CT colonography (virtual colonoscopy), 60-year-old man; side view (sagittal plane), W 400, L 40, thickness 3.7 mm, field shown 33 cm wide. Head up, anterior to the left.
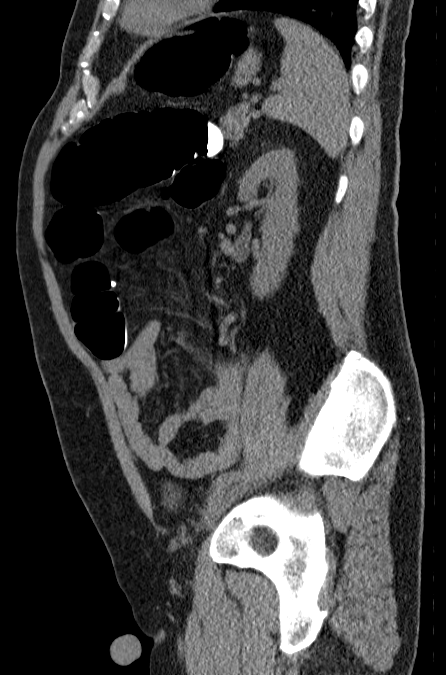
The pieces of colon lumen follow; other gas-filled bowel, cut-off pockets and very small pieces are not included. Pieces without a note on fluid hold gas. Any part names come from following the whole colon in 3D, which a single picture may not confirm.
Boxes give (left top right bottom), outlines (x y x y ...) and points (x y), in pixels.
The fluid lies against the posterior wall of the bowel, so the patient is supine.
The plane lies 7 cm left of the midline. The open lumen of the colon shows in 8 places.
Sigmoid colon at (48 207 101 258): 2.5 cm wide. Transverse colon at outline (159 110 172 110 177 116 180 111 197 114 218 130 220 148 212 153 200 153 196 148 167 176 140 183 108 201 86 204 56 196 54 170 65 149 80 150 86 133 106 121 115 125 121 115 142 113 152 119): 5.1 cm wide, about 5% fluid, tagged (1150 HU), up to 13 mm deep, fluid at (204 124 221 153). Sigmoid colon at (72 293 116 319): 1.6 cm wide. Sigmoid colon at (73 264 108 292): 1.9 cm wide. Sigmoid colon at (76 315 123 357): 2.7 cm wide. Sigmoid colon at (118 212 167 249): 2.3 cm wide. Left colic (splenic) flexure running into the transverse colon at outline (209 20 215 20 220 27 224 20 234 22 243 30 241 47 229 53 228 64 217 78 192 94 170 94 139 81 137 70 155 47 196 36 210 26 206 23): 4.0 cm wide. Sigmoid colon at outline (204 163 216 163 221 167 220 174 216 169 212 168 211 185 214 187 214 191 210 196 203 198 194 206 187 206 181 204 171 194 168 193 166 196 163 194 165 189 170 188 174 184 183 169 189 171): 2.4 cm wide.